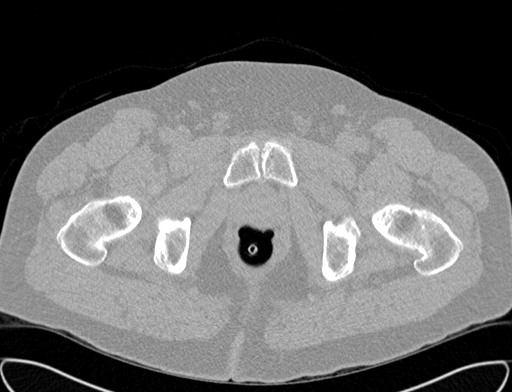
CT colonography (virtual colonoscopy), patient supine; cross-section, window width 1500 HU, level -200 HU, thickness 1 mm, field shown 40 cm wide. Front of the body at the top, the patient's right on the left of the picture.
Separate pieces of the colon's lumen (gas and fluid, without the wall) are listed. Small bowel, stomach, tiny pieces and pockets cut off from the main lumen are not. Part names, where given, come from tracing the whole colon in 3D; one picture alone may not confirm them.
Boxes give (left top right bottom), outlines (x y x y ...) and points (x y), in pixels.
Height: about 18 cm below the iliac crests. Colon lumen: one piece.
| Part | Side | Place | Width | Content |
| --- | --- | --- | --- | --- |
| rectum | near the midline | (239 227 272 264) | 2.4 cm | filled with gas |
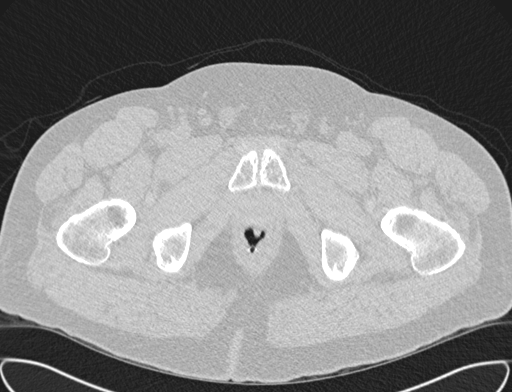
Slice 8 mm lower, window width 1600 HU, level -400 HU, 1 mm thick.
One piece of colon lumen.
| Part | Side | Place | Width | Content |
| --- | --- | --- | --- | --- |
| rectum | near the midline | (245 229 263 244) | 0.6 cm | filled with gas |